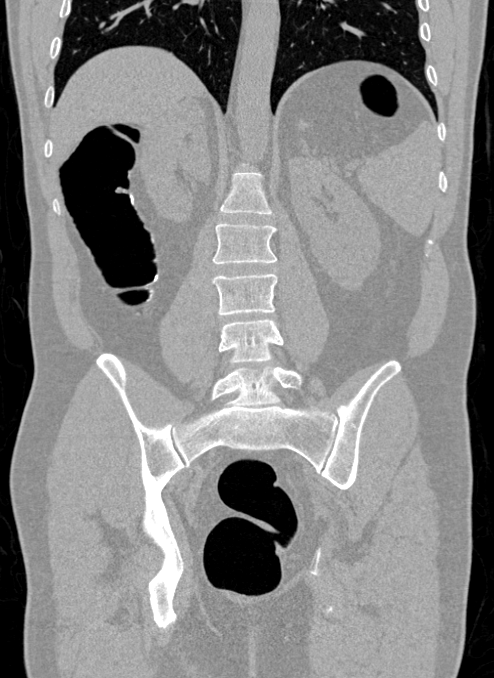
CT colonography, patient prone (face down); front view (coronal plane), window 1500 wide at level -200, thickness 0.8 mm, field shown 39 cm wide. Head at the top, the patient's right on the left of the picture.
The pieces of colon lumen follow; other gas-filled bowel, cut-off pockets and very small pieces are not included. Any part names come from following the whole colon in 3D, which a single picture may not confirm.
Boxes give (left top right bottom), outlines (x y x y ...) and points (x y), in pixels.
Colon lumen: 5 pieces.
1. Hepatic flexure running into the ascending colon, on the patient's right: outline (102 126 133 149 134 160 126 171 128 185 117 185 113 191 128 196 148 232 156 271 152 280 142 285 116 287 106 281 65 204 60 168 83 138); 4.6 cm wide; gas-filled; some tagged residue lies along the wall.
2. Hepatic flexure, on the patient's right: (114 125 138 141); 0.7 cm wide; gas only.
3. Ascending colon, on the patient's right: (119 291 147 304); 1.1 cm wide; filled with gas.
4. Rectum near the sigmoid colon, across the midline: (204 461 296 594); 5.4 cm wide; no fluid.
5. Descending colon running into the splenic flexure, on the patient's left: (361 75 396 116); 2.5 cm wide; no fluid.